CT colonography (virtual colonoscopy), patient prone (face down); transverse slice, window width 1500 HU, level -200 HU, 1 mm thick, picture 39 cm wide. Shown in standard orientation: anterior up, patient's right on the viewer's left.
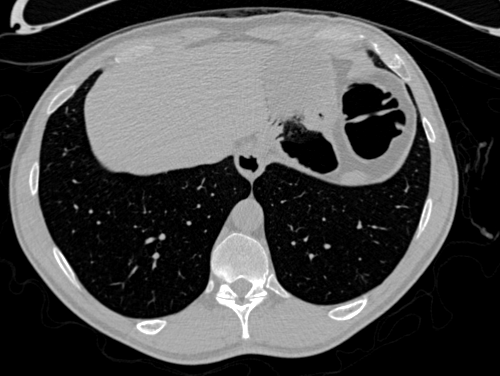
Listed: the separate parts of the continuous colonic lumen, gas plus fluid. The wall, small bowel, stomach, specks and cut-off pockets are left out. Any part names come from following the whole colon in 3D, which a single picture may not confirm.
Positions are pixels; a box gives two corners and an outline is an SVG path.
Level: about 19 cm above the iliac crests. 2 separate pieces of colon lumen.
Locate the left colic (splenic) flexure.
On the patient's left, outline M353 84H370L384 94L389 93V96L383 98L380 104L383 106L392 99H395L397 105L395 107L358 114L346 119L348 115L343 112V96L354 87L352 86Z, 2.3 cm wide, filled with gas; on the patient's left, outline M397 110L401 111L404 116V123L393 122L394 127L401 131L400 133L390 139L386 149L381 154L372 158L359 155L348 137L345 129L346 124L358 123L372 115L382 116Z, 3.0 cm wide, gas-filled, no fluid.